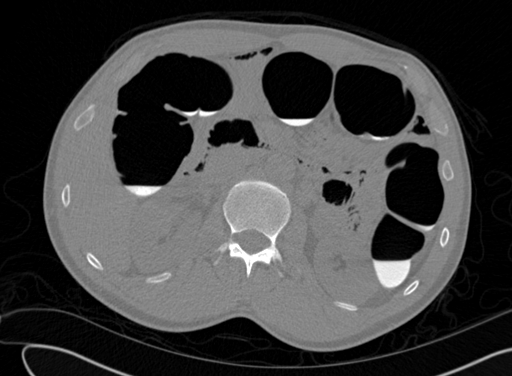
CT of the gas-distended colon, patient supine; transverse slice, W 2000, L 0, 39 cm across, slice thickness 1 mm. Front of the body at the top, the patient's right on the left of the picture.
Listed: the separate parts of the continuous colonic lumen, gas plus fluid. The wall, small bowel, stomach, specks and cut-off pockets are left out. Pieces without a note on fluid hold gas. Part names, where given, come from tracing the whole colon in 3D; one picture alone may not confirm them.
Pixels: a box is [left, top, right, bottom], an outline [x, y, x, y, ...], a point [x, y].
Height: about 11 cm above the top of the iliac crests. Colon lumen: 5 pieces.
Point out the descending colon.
On the patient's left, [372, 215, 423, 287], 3.2 cm wide, 35% of it is fluid, contrast-tagged, about 830 HU, up to 23 mm deep, fluid at [373, 258, 410, 287]; on the patient's left, [386, 143, 443, 224], 4.1 cm wide, gas, with bright residue at its wall.
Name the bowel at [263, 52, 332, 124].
Transverse colon, 4.9 cm wide, fluid fills about 5%, tagged bright, near 970 HU, up to 6 mm deep, fluid at [280, 117, 312, 124].
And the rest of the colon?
Hepatic flexure running into the ascending colon, on the patient's right, outline [173, 53, 216, 64, 228, 76, 231, 95, 211, 115, 186, 115, 168, 102, 163, 104, 166, 111, 186, 119, 178, 124, 189, 125, 192, 141, 171, 177, 158, 190, 138, 195, 125, 187, 125, 176, 117, 169, 114, 157, 115, 119, 128, 113, 118, 108, 119, 90, 156, 57], 5.3 cm wide, fluid fills about 5%, contrast-tagged, about 870 HU, up to 9 mm deep, fluid at [184, 107, 218, 115] and [125, 184, 161, 195].
Transverse colon, on the patient's left, [334, 65, 414, 139], 5.0 cm wide, under 5% fluid, tagged bright, near 210 HU, up to 6 mm deep, fluid at [362, 132, 379, 139].
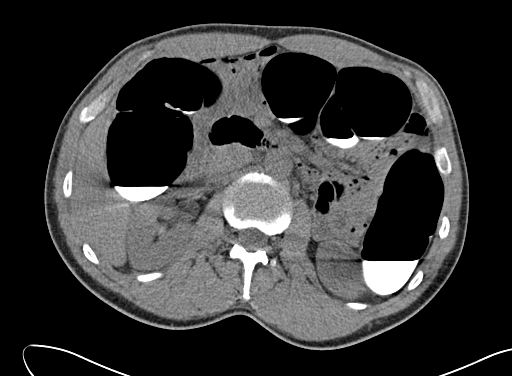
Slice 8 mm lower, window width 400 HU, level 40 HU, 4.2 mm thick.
4 separate pieces of colon lumen.
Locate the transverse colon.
On the patient's left, [263, 54, 334, 129], 4.6 cm wide, under 5% fluid, tagged (720 HU), up to 4 mm deep, fluid at [280, 117, 295, 121]; on the patient's left, [321, 68, 410, 145], 4.7 cm wide, 5% of it is fluid, contrast-tagged, about 870 HU, up to 9 mm deep, fluid at [329, 134, 364, 145].
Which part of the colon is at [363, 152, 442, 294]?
Descending colon, 4.5 cm wide, 20% of it is fluid, tagged bright, near 810 HU, up to 28 mm deep, fluid at [364, 258, 417, 294].
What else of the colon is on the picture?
Hepatic flexure running into the ascending colon, on the patient's right, outline [163, 59, 182, 60, 206, 71, 213, 79, 215, 92, 206, 102, 204, 89, 195, 109, 187, 110, 167, 100, 162, 103, 164, 108, 180, 113, 174, 119, 187, 118, 191, 126, 190, 145, 181, 169, 164, 190, 132, 200, 118, 191, 111, 176, 110, 128, 122, 132, 125, 127, 116, 121, 118, 114, 135, 111, 118, 108, 121, 91, 149, 63], 5.3 cm wide, 5% of it is fluid, contrast-tagged, about 900 HU, up to 13 mm deep, fluid at [116, 184, 167, 200].
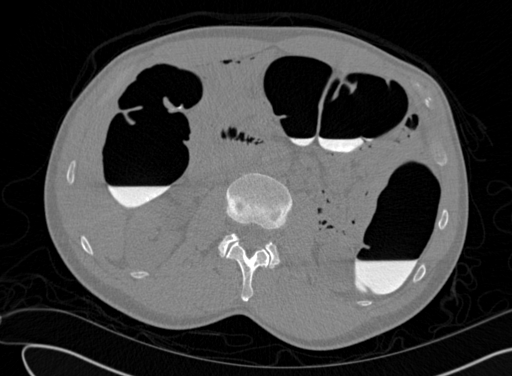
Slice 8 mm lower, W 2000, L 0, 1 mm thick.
Colon lumen: 3 pieces.
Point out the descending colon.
On the patient's left, outline [408, 163, 426, 167, 439, 186, 431, 233, 399, 287, 384, 294, 362, 293, 356, 288, 356, 260, 361, 249, 371, 247, 364, 242, 366, 230, 392, 174], 4.5 cm wide, fluid fills about 25%, tagged (780 HU), up to 28 mm deep, fluid at [356, 258, 417, 294].
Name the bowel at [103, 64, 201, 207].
Hepatic flexure running into the ascending colon, 5.6 cm wide, fluid fills about 10%, contrast-tagged, about 820 HU, up to 18 mm deep, fluid at [109, 184, 169, 207].
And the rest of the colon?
Transverse colon, on the patient's left, outline [289, 56, 315, 59, 331, 70, 317, 102, 317, 138, 332, 84, 338, 81, 331, 101, 338, 97, 342, 85, 349, 95, 357, 88, 356, 80, 348, 80, 350, 74, 379, 77, 388, 88, 391, 81, 397, 83, 407, 101, 402, 118, 347, 152, 327, 149, 317, 138, 303, 145, 295, 143, 281, 123, 288, 116, 274, 112, 264, 87, 269, 66], 4.3 cm wide, 10% of it is fluid, tagged (870 HU), up to 14 mm deep, fluid at [291, 135, 371, 152].